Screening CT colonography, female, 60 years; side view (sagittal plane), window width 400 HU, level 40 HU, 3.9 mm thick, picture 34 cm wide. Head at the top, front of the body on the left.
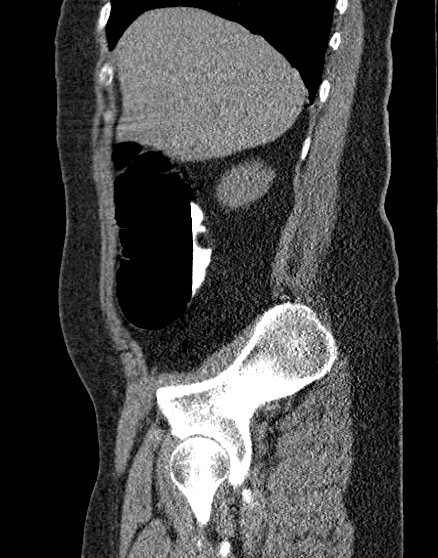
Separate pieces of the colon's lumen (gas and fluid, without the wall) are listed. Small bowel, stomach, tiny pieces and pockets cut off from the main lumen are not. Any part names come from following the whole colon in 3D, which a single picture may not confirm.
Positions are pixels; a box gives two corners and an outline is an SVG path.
Patient supine (face up): fluid settles along the posterior wall.
The plane lies 8 cm right of the midline. The open lumen of the colon shows in 3 places.
1. Hepatic flexure: x1=115 y1=145 x2=136 y2=166; 1.3 cm wide; no fluid.
2. Ascending colon: x1=116 y1=173 x2=212 y2=327; 6.0 cm wide; 10% of it is fluid, tagged (900 HU), up to 19 mm deep, fluid at x1=189 y1=201 x2=212 y2=293.
3. Hepatic flexure running into the ascending colon: x1=129 y1=154 x2=168 y2=170; 1.2 cm wide; gas only.